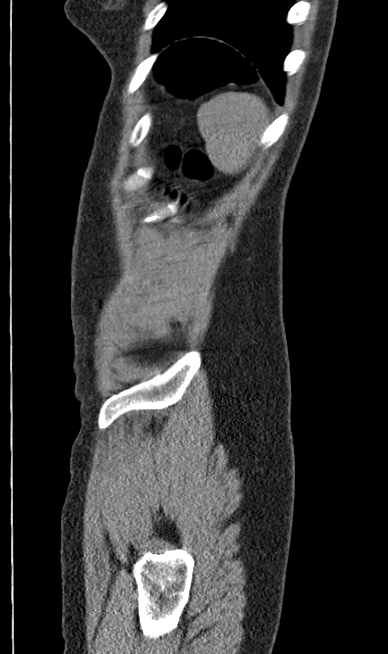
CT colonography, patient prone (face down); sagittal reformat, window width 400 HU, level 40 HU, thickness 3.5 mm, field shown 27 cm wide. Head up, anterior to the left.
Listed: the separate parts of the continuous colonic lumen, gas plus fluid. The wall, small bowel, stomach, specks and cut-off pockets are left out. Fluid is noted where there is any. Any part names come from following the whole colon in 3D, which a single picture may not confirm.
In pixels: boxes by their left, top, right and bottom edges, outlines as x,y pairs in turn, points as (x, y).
The plane lies 13 cm left of the midline. One piece of colon lumen.
1. Descending colon: (l=185, t=154, r=209, b=174); 1.4 cm wide.